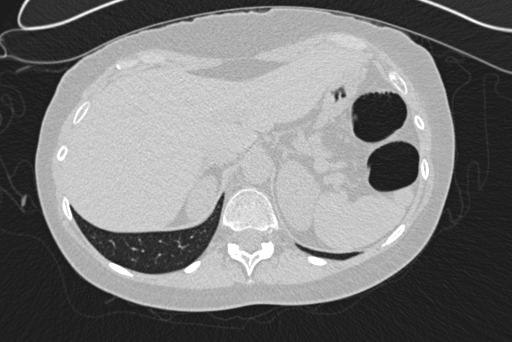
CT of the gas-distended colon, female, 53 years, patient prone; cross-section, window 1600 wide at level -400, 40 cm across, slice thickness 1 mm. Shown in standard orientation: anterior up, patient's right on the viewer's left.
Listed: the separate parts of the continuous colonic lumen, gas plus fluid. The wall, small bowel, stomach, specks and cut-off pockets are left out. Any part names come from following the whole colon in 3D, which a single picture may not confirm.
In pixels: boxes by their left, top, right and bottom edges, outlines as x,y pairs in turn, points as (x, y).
The slice lies about 14 cm above the top of the iliac crests. The open lumen of the colon shows in 2 places.
1. Transverse colon, on the patient's left: (l=353, t=92, r=406, b=141); 3.3 cm wide; gas only.
2. Descending colon, on the patient's left: (l=368, t=142, r=418, b=190); 3.5 cm wide; gas only.